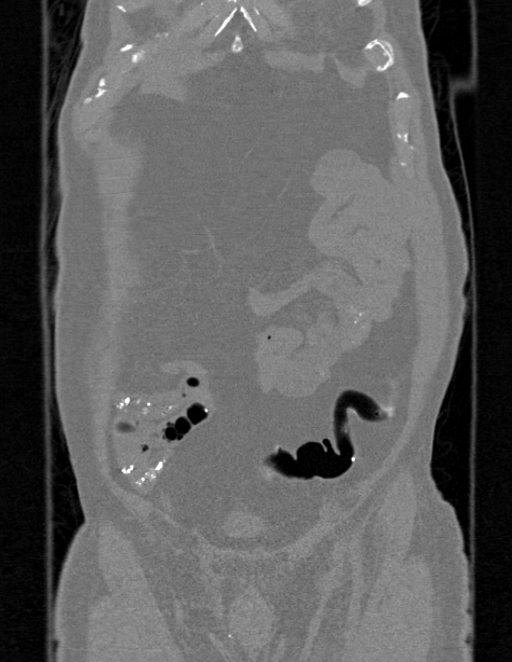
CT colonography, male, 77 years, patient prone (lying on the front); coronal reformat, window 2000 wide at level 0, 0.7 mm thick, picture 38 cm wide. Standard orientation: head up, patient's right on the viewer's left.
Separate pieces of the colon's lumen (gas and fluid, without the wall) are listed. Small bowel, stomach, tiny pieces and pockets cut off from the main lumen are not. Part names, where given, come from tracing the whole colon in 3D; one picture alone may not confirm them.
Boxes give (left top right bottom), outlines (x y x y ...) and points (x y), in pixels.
Colon lumen: 2 pieces.
1. Colonic loop, on the patient's left: outline (338 433 347 439 352 454 349 458 350 465 336 476 322 477 318 474 313 474 308 478 294 476 281 471 272 460 280 451 296 460 297 451 309 442 320 444 323 451 327 452 324 439 328 440 333 452 339 456 341 452 338 445 338 437 340 437); 2.2 cm wide; gas-filled, no fluid.
2. Colonic loop, on the patient's left: outline (348 392 363 396 369 400 374 406 370 409 373 411 373 417 371 416 370 418 368 418 367 416 364 416 351 403 343 408 344 417 341 423 338 425 338 420 336 416 336 411 338 409 337 406 338 403 341 401 340 400 343 399 342 397); 1.1 cm wide; no fluid.